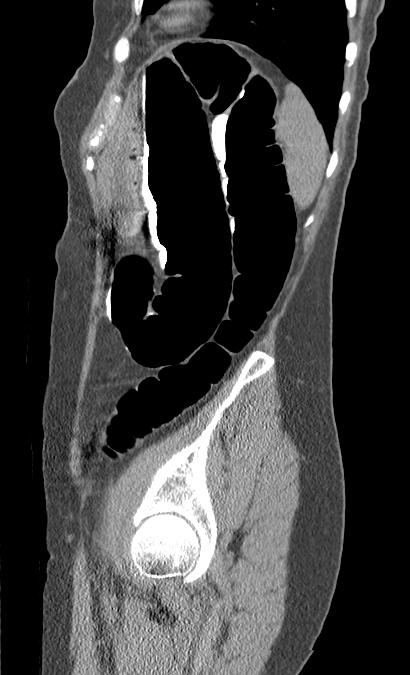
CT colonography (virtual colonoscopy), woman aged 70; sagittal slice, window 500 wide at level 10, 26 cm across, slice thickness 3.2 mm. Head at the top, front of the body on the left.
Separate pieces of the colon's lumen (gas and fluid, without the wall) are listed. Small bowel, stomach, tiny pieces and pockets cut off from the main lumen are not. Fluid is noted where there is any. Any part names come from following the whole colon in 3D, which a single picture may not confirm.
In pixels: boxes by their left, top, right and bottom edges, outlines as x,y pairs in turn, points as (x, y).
Patient prone (face down): fluid settles along the anterior wall.
The plane lies 8 cm left of the midline. Colon lumen: 5 pieces.
1. Loop of colon: outline (160,61,171,62,177,68,199,102,197,109,203,115,227,220,230,278,224,309,206,339,179,360,148,365,135,358,122,330,109,319,106,300,116,270,128,259,139,260,149,270,151,294,145,300,141,323,160,315,154,303,164,294,167,281,183,277,181,272,168,273,162,266,161,250,153,241,150,209,143,192,148,127,143,109,143,75,145,68,148,70); 4.9 cm wide; about 5% fluid, tagged (1860 HU), fluid at (l=143, t=68, r=146, b=112), outline (147,132,147,142,150,148,147,162,149,173,148,183,153,194,153,198,159,209,157,212,158,219,156,227,158,238,167,250,167,262,165,267,162,266,161,262,161,250,155,246,153,241,149,222,150,209,143,192,144,157) and (l=106, t=289, r=112, b=318).
2. Loop of colon: outline (208,344,228,355,228,363,219,378,212,381,203,376,208,386,203,394,183,405,169,419,156,425,147,424,149,430,140,434,129,432,129,445,119,444,121,449,115,449,109,440,110,431,124,397,132,391,138,394,148,379,160,382,162,370,187,366); 2.5 cm wide.
3. Loop of colon: outline (183,45,226,46,247,65,248,70,237,88,238,91,222,110,214,111,211,106,220,96,228,73,222,73,210,96,203,96,190,71,185,69,174,53); 2.4 cm wide.
4. Loop of colon: outline (255,77,266,83,274,97,270,115,273,124,266,127,272,131,272,142,263,147,279,149,280,161,272,166,283,168,287,191,282,195,291,201,294,232,280,288,270,307,261,310,264,317,254,329,230,315,236,300,235,281,242,271,235,257,236,215,230,213,232,204,222,187,230,174,224,176,221,171,212,127,217,117,232,116,233,108); 3.8 cm wide; fluid fills about 5%, contrast-tagged, about 1020 HU, up to 12 mm deep, fluid at (l=212, t=116, r=230, b=176) and (l=222, t=178, r=229, b=193).
5. Loop of colon: outline (225,321,238,325,251,334,249,338,236,350,228,348,226,345,216,339,216,335,221,325); 1.5 cm wide.